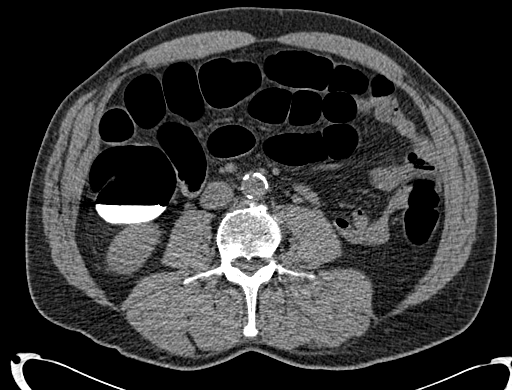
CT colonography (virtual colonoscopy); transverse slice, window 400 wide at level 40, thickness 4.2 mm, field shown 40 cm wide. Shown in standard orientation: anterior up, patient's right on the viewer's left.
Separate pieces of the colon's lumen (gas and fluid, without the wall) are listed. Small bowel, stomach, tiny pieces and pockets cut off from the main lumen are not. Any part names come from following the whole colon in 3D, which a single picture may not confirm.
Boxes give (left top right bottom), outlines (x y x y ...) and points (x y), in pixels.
Patient supine: fluid settles along the posterior wall.
The slice lies about 3 cm above the iliac crests. 5 separate pieces of colon lumen.
1. Ascending colon, on the patient's right: (91 147 174 222); 4.3 cm wide; about 20% fluid, tagged (730 HU), up to 16 mm deep, fluid at (97 202 164 222).
2. Sigmoid colon, near the midline: (200 60 259 106); 3.2 cm wide; gas only.
3. Sigmoid colon, on the patient's left: (267 52 331 88); 2.7 cm wide; filled with gas.
4. Sigmoid colon, on the patient's left: (330 67 365 91); 1.5 cm wide; gas-filled, no fluid.
5. Descending colon, on the patient's left: (406 183 437 241); 2.2 cm wide; gas-filled, no fluid.